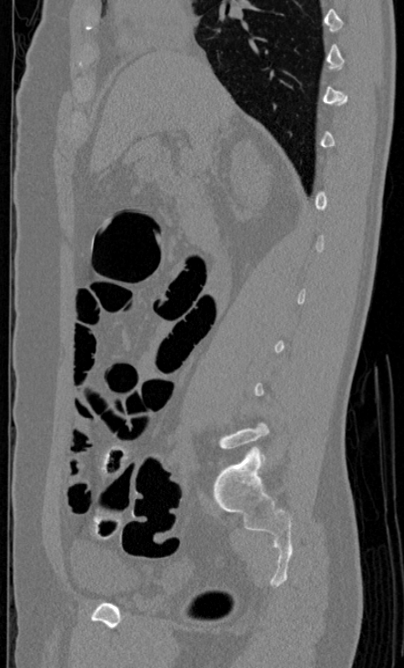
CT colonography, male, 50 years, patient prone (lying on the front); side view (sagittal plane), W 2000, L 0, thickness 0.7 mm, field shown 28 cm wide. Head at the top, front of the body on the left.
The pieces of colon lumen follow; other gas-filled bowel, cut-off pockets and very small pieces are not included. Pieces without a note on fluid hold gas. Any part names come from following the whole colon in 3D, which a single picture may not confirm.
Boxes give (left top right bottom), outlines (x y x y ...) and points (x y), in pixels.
The plane lies 3 cm right of the midline. 4 separate pieces of colon lumen.
Transverse colon at (88 212 159 281): 4.1 cm wide, almost all gas. Cecum at outline (131 464 132 468 128 479 129 484 127 505 123 508 116 508 102 504 102 494 115 480 124 473): 1.6 cm wide. Sigmoid colon at outline (148 458 158 462 168 472 168 481 178 486 180 496 177 505 169 507 167 511 174 516 170 527 152 535 151 540 159 545 167 539 178 539 177 547 164 556 134 555 123 547 123 531 127 524 148 520 146 515 135 513 136 500 144 498 137 490 136 479): 2.2 cm wide. Rectum at (192 593 230 617): 1.8 cm wide.